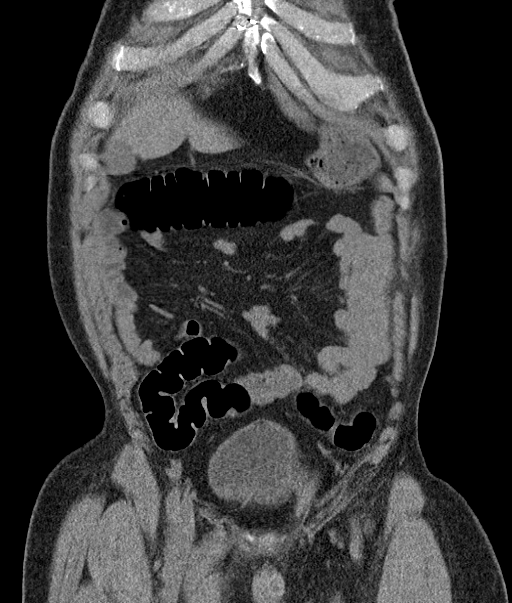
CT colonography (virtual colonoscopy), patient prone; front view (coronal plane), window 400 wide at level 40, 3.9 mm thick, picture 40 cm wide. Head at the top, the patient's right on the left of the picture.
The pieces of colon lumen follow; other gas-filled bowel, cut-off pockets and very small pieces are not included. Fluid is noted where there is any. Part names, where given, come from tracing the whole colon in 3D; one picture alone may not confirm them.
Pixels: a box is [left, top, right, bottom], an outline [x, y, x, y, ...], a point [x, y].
5 separate pieces of colon lumen.
1. Transverse colon, on the patient's right: [121, 170, 286, 226]; 3.2 cm wide.
2. Sigmoid colon, on the patient's right: outline [196, 339, 209, 347, 218, 341, 229, 353, 216, 372, 200, 366, 187, 379, 179, 371, 178, 389, 156, 391, 171, 399, 166, 423, 180, 427, 187, 397, 206, 382, 220, 390, 238, 386, 245, 403, 230, 404, 214, 416, 202, 394, 204, 418, 199, 426, 188, 423, 189, 441, 164, 447, 140, 389, 153, 372, 163, 374, 159, 367, 165, 359, 175, 351, 184, 356, 183, 345]; 2.0 cm wide.
3. Sigmoid colon, on the patient's left: [299, 396, 315, 412]; 1.1 cm wide.
4. Sigmoid colon, on the patient's left: [313, 407, 329, 425]; 1.1 cm wide.
5. Sigmoid colon, on the patient's left: outline [364, 415, 370, 417, 373, 422, 369, 437, 366, 440, 363, 440, 361, 444, 355, 448, 348, 448, 344, 445, 336, 443, 335, 436, 338, 428, 354, 428, 356, 426, 356, 421]; 1.6 cm wide.